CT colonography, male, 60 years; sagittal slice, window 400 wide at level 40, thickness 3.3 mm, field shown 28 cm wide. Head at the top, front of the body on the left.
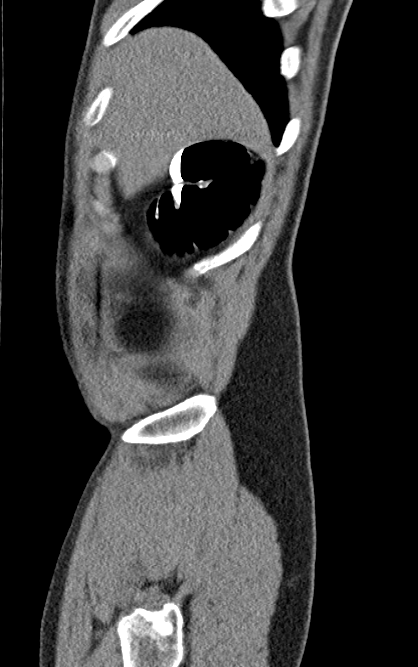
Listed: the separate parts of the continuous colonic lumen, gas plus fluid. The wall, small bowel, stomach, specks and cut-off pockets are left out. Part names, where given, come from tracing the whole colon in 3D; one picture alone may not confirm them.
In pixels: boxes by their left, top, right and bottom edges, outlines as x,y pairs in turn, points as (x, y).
The fluid lies against the front wall of the bowel, so the patient is prone (face down).
The plane lies 12 cm right of the midline. Colon lumen: one piece.
| Part | Place | Width | Content |
| --- | --- | --- | --- |
| hepatic flexure running into the ascending colon | outline (204,142,235,143,244,149,247,168,256,169,259,174,255,196,246,203,246,212,238,223,227,226,225,235,218,240,204,246,191,237,190,247,179,247,168,243,151,223,150,211,153,208,152,220,159,221,161,198,168,193,173,209,179,212,182,203,172,193,175,181,170,165,180,151) | 5.0 cm | about 5% fluid, tagged bright, near 1240 HU, up to 10 mm deep, fluid at (l=170, t=152, r=184, b=202) |